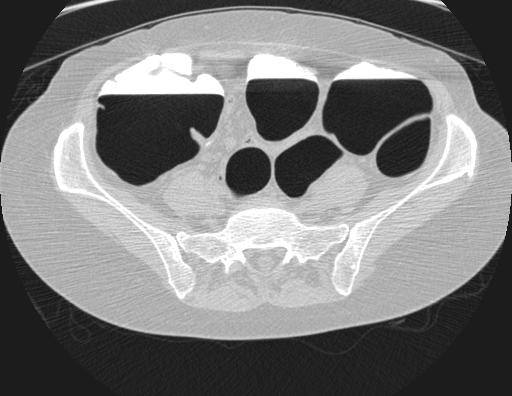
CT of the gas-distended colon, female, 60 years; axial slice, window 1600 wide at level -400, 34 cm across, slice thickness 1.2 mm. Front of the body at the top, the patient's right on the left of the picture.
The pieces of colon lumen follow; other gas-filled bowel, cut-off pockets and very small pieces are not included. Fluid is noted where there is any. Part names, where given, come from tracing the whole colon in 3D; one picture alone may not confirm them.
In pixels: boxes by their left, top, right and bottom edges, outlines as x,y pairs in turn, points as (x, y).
Patient prone: fluid settles along the anterior wall.
Level: about 3 cm below the iliac crests. The open lumen of the colon shows in 6 places.
1. Cecum near the ascending colon, on the patient's right: (l=96, t=59, r=222, b=184); 6.0 cm wide; about 25% fluid, tagged (860 HU), up to 26 mm deep, fluid at (l=100, t=59, r=222, b=97).
2. Sigmoid colon, near the midline: (l=226, t=148, r=269, b=194); 2.9 cm wide.
3. Transverse colon, near the midline: (l=246, t=57, r=317, b=139); 4.6 cm wide; about 25% fluid, tagged (970 HU), up to 18 mm deep, fluid at (l=247, t=57, r=316, b=82).
4. Sigmoid colon, on the patient's left: outline (312,136,324,137,341,153,308,184,302,194,290,196,276,180,276,159,286,150); 2.7 cm wide.
5. Transverse colon, on the patient's left: outline (362,62,416,76,427,89,431,108,407,117,383,134,370,151,358,154,348,150,325,128,323,110,334,78); 5.0 cm wide; fluid fills about 15%, tagged bright, near 640 HU, up to 13 mm deep, fluid at (l=334, t=62, r=417, b=81).
6. Junction of the sigmoid and descending colon, on the patient's left: (l=377, t=119, r=429, b=176); 2.7 cm wide.